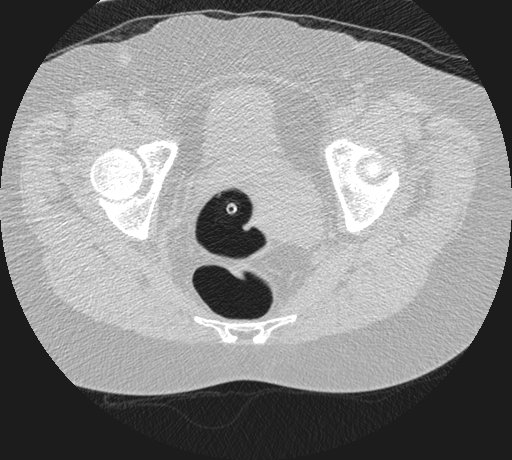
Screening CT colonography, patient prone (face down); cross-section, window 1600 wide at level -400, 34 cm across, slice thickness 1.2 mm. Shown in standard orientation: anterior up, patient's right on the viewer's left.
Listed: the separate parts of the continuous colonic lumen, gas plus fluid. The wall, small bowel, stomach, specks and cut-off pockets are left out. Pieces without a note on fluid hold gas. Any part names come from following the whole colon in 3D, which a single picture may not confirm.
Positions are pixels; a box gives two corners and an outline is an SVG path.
Level: about 10 cm below the top of the iliac crests. 2 separate pieces of colon lumen.
| Part | Side | Place | Width |
| --- | --- | --- | --- |
| rectosigmoid region | near the midline | x1=193 y1=266 x2=271 y2=318 | 2.6 cm |
| rectum | near the midline | outline M230 191L246 195V200L251 205L250 215L241 225V231L247 232L255 228L264 239L261 246L246 256L212 252L198 240L196 234L197 222L206 204L213 197L219 198L221 194Z | 2.9 cm |
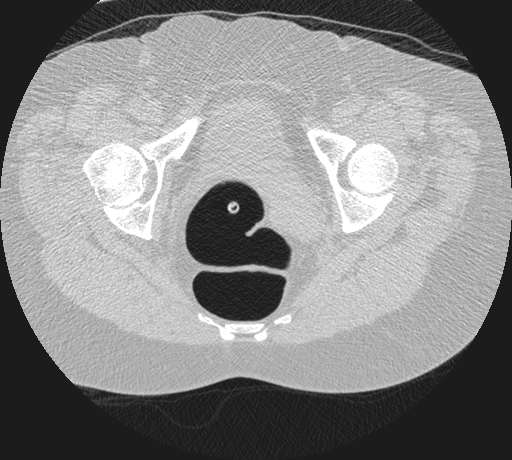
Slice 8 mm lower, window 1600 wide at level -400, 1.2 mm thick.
2 separate pieces of colon lumen.
| Part | Side | Place | Width |
| --- | --- | --- | --- |
| rectum | near the midline | x1=186 y1=183 x2=289 y2=268 | 3.8 cm |
| rectosigmoid region | near the midline | x1=193 y1=272 x2=284 y2=319 | 3.1 cm |
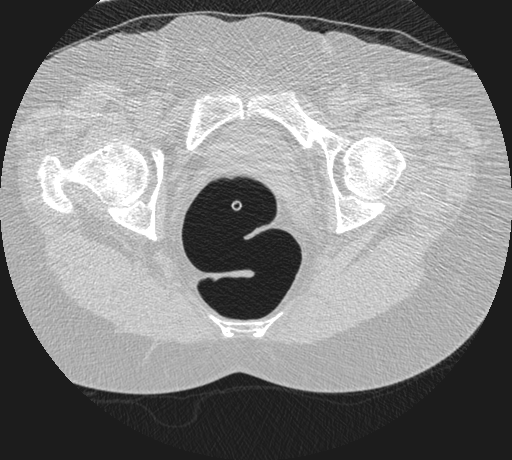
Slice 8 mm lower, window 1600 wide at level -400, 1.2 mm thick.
The open lumen of the colon shows in one place.
| Part | Side | Place | Width |
| --- | --- | --- | --- |
| rectum near the sigmoid colon | near the midline | x1=182 y1=178 x2=300 y2=318 | 4.0 cm |